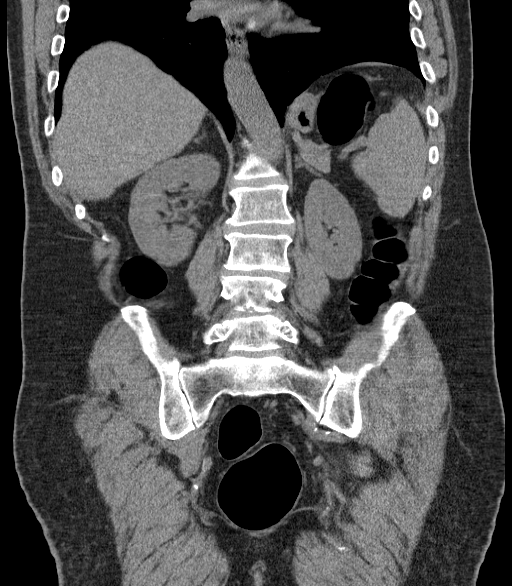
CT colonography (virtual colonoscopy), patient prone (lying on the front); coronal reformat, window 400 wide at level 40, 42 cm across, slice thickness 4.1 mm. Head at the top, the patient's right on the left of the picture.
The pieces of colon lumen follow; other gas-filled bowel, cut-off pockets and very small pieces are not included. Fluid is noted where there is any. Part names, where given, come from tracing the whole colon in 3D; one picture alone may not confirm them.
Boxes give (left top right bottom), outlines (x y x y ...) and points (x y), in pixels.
7 separate pieces of colon lumen.
Cecum, on the patient's right, at (123 258 165 295): 2.8 cm wide. Rectosigmoid region, near the midline, at (219 408 260 457): 3.0 cm wide. Rectum, near the midline, at (219 446 300 527): 5.5 cm wide. Descending colon running into the splenic flexure, on the patient's left, at (318 75 368 141): 3.5 cm wide. Descending colon, on the patient's left, at outline (372 260 395 268 394 275 385 283 385 295 375 304 355 300 351 297 353 284 359 277 372 281 380 280 376 276 363 272 364 264): 1.9 cm wide. Junction of the sigmoid and descending colon, on the patient's left, at (355 306 373 317): 0.8 cm wide. Descending colon, on the patient's left, at (374 240 403 259): 1.5 cm wide.